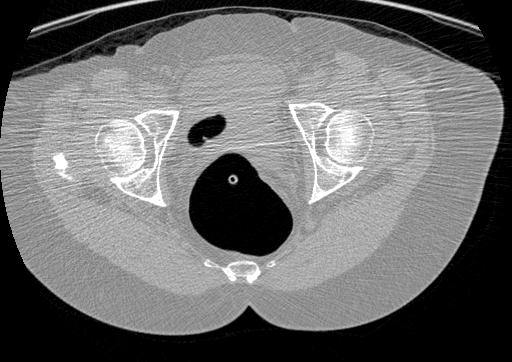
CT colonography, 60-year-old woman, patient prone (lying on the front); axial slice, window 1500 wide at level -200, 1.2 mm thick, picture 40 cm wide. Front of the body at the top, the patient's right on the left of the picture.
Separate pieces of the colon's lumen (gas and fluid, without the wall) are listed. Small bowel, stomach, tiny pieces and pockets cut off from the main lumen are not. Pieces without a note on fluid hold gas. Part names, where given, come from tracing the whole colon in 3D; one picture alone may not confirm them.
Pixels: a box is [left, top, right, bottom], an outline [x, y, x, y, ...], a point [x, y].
Height: about 14 cm below the iliac crests. One piece of colon lumen.
1. Rectum, across the midline: [189, 154, 291, 255]; 6.3 cm wide.